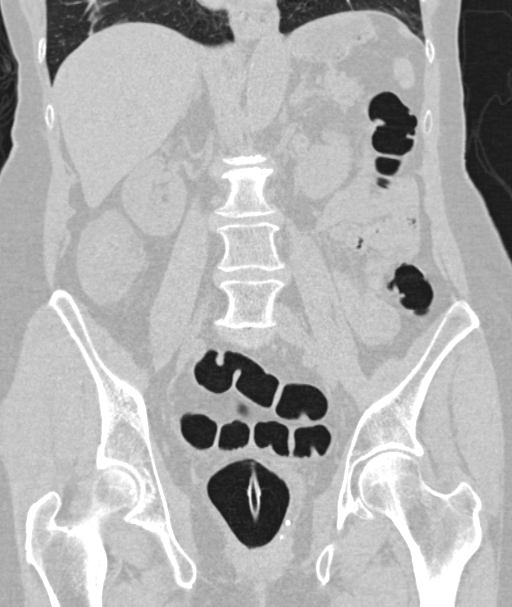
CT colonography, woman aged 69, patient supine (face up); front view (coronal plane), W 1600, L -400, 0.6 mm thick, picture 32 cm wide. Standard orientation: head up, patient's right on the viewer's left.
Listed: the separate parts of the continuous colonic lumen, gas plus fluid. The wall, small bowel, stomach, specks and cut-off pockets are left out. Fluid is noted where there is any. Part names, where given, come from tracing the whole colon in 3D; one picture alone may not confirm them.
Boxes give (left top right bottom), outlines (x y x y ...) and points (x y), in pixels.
Colon lumen: 11 pieces.
Right colic (hepatic) flexure running into the ascending colon, on the patient's right, at (76 210 147 308): 4.1 cm wide, fluid-filled, almost no gas, untagged (30 HU). Sigmoid colon, on the patient's right, at (182 415 216 447): 1.8 cm wide. Sigmoid colon, near the midline, at outline (210 351 216 352 214 361 218 366 225 363 226 352 238 353 254 362 266 375 273 376 277 384 270 405 261 405 239 390 236 384 242 373 240 368 233 371 229 387 224 391 215 392 199 383 195 374 196 366): 1.8 cm wide. Rectum, near the midline, at outline (247 460 251 460 243 463 250 465 250 475 245 489 254 522 260 513 262 495 256 462 277 476 288 493 276 532 269 541 256 546 246 545 236 536 208 492 211 478 220 470): 2.3 cm wide. Sigmoid colon, near the midline, at (219 421 248 448): 1.5 cm wide. Sigmoid colon, near the midline, at (255 421 288 455): 1.3 cm wide. Sigmoid colon, on the patient's left, at (276 384 326 419): 1.7 cm wide. Sigmoid colon, on the patient's left, at (294 425 329 456): 1.3 cm wide. Descending colon running into the left colic (splenic) flexure, on the patient's left, at (369 92 416 154): 1.8 cm wide. Descending colon near the left colic (splenic) flexure, on the patient's left, at (376 158 398 173): 1.0 cm wide. Junction of the sigmoid and descending colon, on the patient's left, at outline (402 265 414 266 431 289 431 299 424 309 424 313 417 313 415 309 407 308 403 304 402 300 406 295 404 292 400 292 396 283 394 282 391 287 389 286 396 277 396 270): 1.6 cm wide.